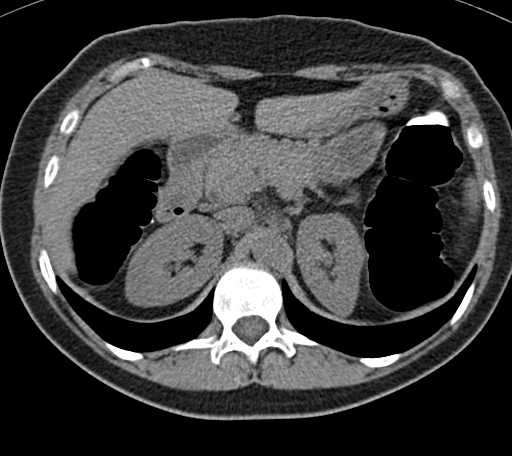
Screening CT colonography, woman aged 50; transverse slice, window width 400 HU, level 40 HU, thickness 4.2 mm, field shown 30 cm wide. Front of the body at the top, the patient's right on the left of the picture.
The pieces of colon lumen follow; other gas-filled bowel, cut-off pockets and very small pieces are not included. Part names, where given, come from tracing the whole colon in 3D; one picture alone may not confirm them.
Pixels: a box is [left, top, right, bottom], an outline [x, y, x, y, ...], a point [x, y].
The fluid lies against the front wall of the bowel, so the patient is prone.
Height: about 13 cm above the iliac crests. Colon lumen: 4 pieces.
| Part | Side | Place | Width | Content |
| --- | --- | --- | --- | --- |
| right colic (hepatic) flexure | on the patient's right | outline [124, 175, 153, 184, 153, 189, 139, 188, 154, 197, 153, 204, 146, 209, 149, 220, 132, 221, 140, 232, 127, 245, 122, 259, 105, 280, 88, 281, 79, 265, 78, 222, 103, 191] | 3.2 cm | gas only |
| transverse colon near the right colic (hepatic) flexure | on the patient's right | [126, 153, 157, 178] | 1.3 cm | filled with gas |
| descending colon running into the left colic (splenic) flexure | on the patient's left | [366, 179, 450, 308] | 3.9 cm | gas-filled, no fluid |
| left colic (splenic) flexure | on the patient's left | [387, 115, 460, 183] | 3.3 cm | fluid fills about 10%, tagged bright, near 640 HU, up to 7 mm deep, fluid at [408, 115, 444, 126] |